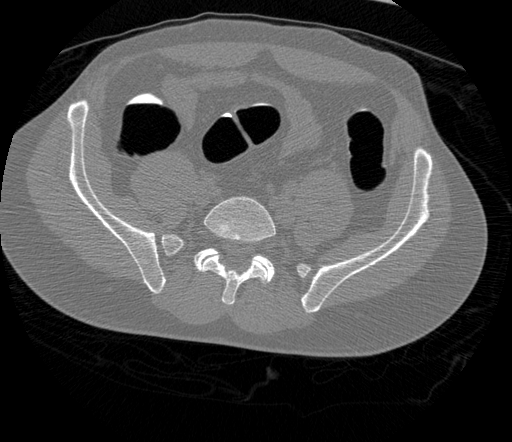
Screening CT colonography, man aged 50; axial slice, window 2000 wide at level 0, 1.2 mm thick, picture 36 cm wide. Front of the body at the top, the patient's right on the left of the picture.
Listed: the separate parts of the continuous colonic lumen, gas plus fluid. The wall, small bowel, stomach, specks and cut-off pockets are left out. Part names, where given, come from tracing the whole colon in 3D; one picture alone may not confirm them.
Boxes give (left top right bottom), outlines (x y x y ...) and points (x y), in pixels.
Patient prone: fluid settles along the anterior wall.
Level: about 4 cm below the iliac crests. The open lumen of the colon shows in 4 places.
| Part | Side | Place | Width | Content |
| --- | --- | --- | --- | --- |
| cecum | on the patient's right | (120 94 179 154) | 3.5 cm | fluid fills about 10%, tagged (1160 HU), up to 10 mm deep, fluid at (128 94 164 107) |
| sigmoid colon | near the midline | (203 118 247 162) | 2.5 cm | gas, with bright residue at its wall |
| sigmoid colon | near the midline | (237 102 279 143) | 2.5 cm | 5% of it is fluid, tagged (450 HU), up to 4 mm deep, fluid at (251 102 270 106) |
| junction of the sigmoid and descending colon | on the patient's left | (348 112 384 189) | 2.2 cm | gas-filled, no fluid |